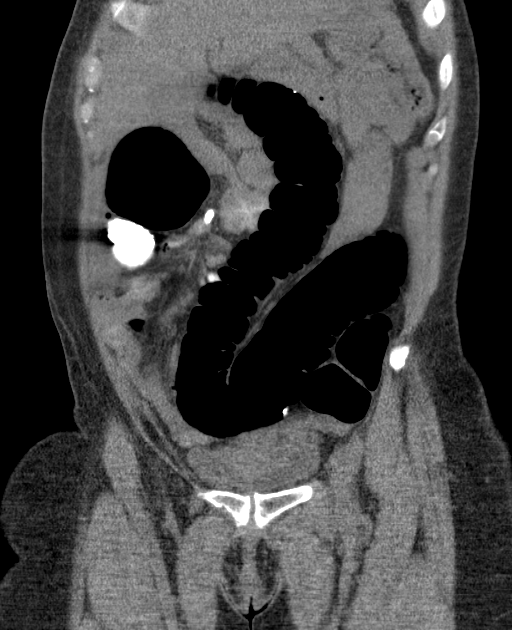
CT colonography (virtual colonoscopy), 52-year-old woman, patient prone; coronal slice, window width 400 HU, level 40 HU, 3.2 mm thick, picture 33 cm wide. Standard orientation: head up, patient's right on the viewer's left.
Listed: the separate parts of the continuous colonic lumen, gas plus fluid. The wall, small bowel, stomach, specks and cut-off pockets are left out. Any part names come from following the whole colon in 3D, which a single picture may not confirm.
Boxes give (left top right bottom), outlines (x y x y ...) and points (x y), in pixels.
7 separate pieces of colon lumen.
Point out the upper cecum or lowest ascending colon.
On the patient's right, (109 219 153 262), 2.3 cm wide, fluid-filled, almost no gas, contrast-tagged, about 2650 HU.
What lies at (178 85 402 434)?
Transverse colon, 4.2 cm wide, gas only.
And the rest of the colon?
Cecum, on the patient's right, (109 129 206 228), 5.5 cm wide, filled with gas.
Transverse colon, on the patient's right, (221 82 231 99), 0.6 cm wide, gas-filled, no fluid.
Transverse colon, near the midline, (234 82 253 109), 0.9 cm wide, gas only.
Sigmoid colon, on the patient's left, (304 366 368 421), 2.7 cm wide, no fluid.
Junction of the sigmoid and descending colon, on the patient's left, outline (360 321 379 325 386 337 377 379 372 389 361 375 356 374 343 363 338 351 339 342 351 327), 2.7 cm wide, gas-filled, no fluid.